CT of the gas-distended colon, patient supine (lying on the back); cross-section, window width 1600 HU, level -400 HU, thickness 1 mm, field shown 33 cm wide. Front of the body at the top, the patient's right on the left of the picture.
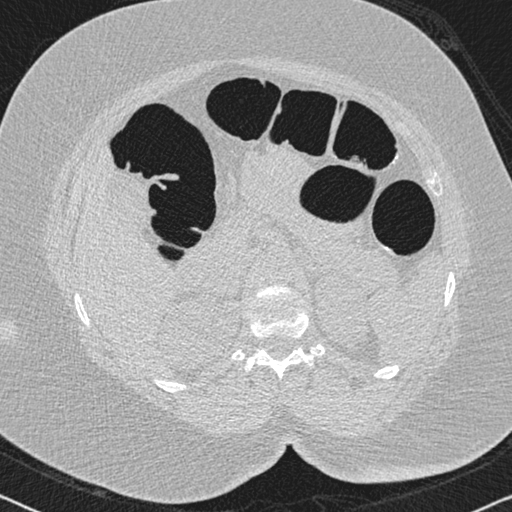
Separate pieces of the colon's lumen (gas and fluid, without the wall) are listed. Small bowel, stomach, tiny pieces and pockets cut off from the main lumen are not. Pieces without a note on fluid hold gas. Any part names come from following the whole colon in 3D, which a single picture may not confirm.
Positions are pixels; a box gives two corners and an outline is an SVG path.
Level: about 10 cm above the top of the iliac crests. 7 separate pieces of colon lumen.
1. Colon, on the patient's right: outline M153 104L164 105L195 127L212 161L214 216L205 229L194 225L188 228L200 235L188 247L164 239L152 226L157 210L150 204L151 186L155 184L164 191L167 186L160 180L178 181L179 174L164 172L145 177L140 170L130 171L128 159L123 168L119 167L111 148V141L133 115Z; 4.2 cm wide.
2. Colon, on the patient's right: x1=159 y1=246 x2=182 y2=259; 0.6 cm wide.
3. Colon, near the midline: x1=207 y1=78 x2=280 y2=139; 3.6 cm wide.
4. Colon, near the midline: x1=270 y1=90 x2=336 y2=155; 3.2 cm wide.
5. Colon, on the patient's left: x1=301 y1=166 x2=373 y2=221; 3.4 cm wide.
6. Colon, on the patient's left: outline M348 101L358 103L377 115L394 139V155L381 168L369 167L366 158L360 159L357 154H352L348 159L340 158L333 149Z; 2.9 cm wide.
7. Colon, on the patient's left: x1=373 y1=180 x2=434 y2=254; 3.9 cm wide.